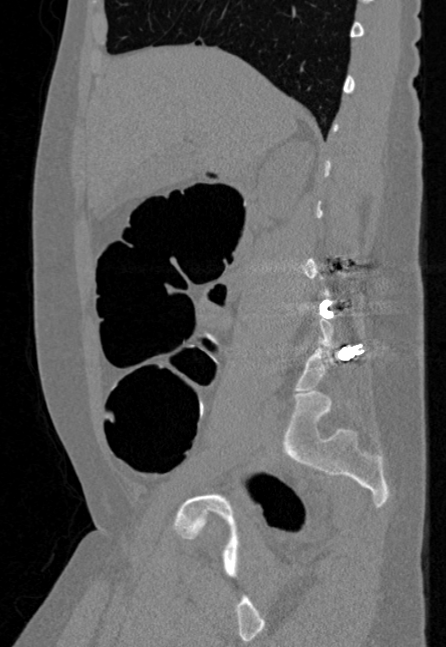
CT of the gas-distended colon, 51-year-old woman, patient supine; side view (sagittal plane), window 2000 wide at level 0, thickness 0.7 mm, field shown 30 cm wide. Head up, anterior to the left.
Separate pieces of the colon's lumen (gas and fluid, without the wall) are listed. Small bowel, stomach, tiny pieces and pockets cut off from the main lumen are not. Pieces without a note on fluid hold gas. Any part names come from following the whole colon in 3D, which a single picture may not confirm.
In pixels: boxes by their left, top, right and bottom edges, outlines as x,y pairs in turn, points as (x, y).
The plane lies 4 cm right of the midline. The open lumen of the colon shows in 4 places.
1. Loop of colon: outline (198,183,228,186,241,196,244,216,230,253,232,260,221,260,223,270,216,278,195,283,175,256,170,255,169,263,186,288,168,282,163,285,169,296,184,294,191,301,192,331,169,351,118,367,108,360,101,340,100,325,104,318,97,311,98,260,112,243,134,246,123,234,131,227,131,214,143,202,152,196,168,199,174,191,183,195,185,189); 5.0 cm wide.
2. Loop of colon: (l=104, t=365, r=198, b=472); 5.5 cm wide; gas-filled; some tagged residue lies along the wall.
3. Loop of colon: outline (195,347,204,352,215,365,214,374,206,385,199,384,197,381,191,379,170,361,171,357,184,349,194,349); 1.9 cm wide.
4. Loop of colon: outline (258,474,276,478,292,490,298,498,304,515,297,530,286,530,269,525,262,504,251,496,248,487,249,480); 2.5 cm wide.